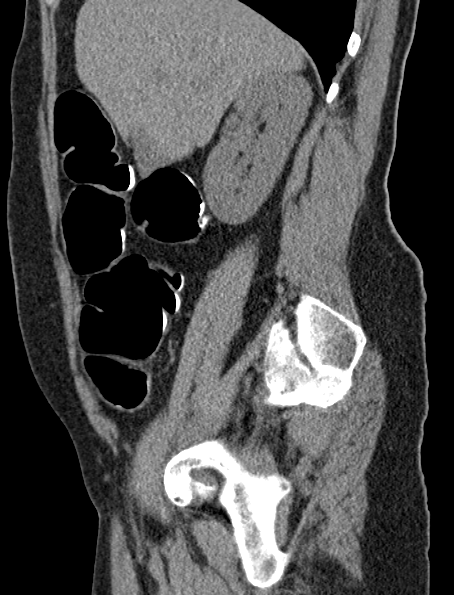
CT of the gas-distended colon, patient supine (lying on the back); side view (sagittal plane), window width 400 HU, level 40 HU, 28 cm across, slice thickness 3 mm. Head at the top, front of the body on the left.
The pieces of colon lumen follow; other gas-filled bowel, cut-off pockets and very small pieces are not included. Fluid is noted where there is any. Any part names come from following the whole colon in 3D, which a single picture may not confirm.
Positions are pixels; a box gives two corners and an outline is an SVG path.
The plane lies 4 cm right of the midline. 5 separate pieces of colon lumen.
1. Transverse colon: outline M66 93L86 97L107 123L113 138L107 153L116 158L109 168L130 167L134 180L131 187L112 188L103 182L78 180L69 175L66 160L78 147L70 143L60 149L56 141V106Z; 2.7 cm wide; under 5% fluid, tagged bright, near 650 HU, up to 5 mm deep, fluid at x1=127 y1=167 x2=134 y2=186.
2. Transverse colon: x1=64 y1=187 x2=123 y2=270; 3.3 cm wide.
3. Cecum near the ascending colon: x1=81 y1=257 x2=174 y2=355; 3.5 cm wide; gas, with bright residue at its wall.
4. Cecum: outline M89 357L111 361L130 372L142 374L145 389L140 400L130 406L110 400L87 367L86 361Z; 2.0 cm wide.
5. Hepatic flexure: x1=133 y1=169 x2=204 y2=239; 3.2 cm wide; about 5% fluid, contrast-tagged, about 210 HU, up to 6 mm deep, fluid at x1=195 y1=201 x2=204 y2=226.